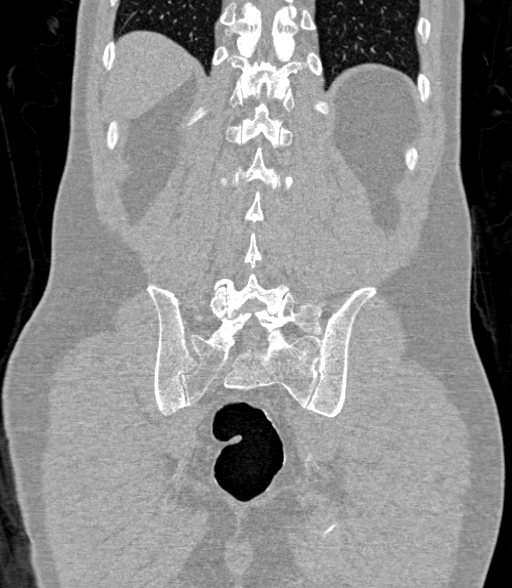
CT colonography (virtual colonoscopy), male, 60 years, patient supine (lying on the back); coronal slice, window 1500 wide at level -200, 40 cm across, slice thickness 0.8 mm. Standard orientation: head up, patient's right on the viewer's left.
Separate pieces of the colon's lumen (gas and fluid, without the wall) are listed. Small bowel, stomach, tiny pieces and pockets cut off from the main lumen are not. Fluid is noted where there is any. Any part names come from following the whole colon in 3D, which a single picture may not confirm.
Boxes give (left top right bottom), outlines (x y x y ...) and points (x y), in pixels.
The open lumen of the colon shows in one place.
1. Rectum near the sigmoid colon, near the midline: (213 403 282 500); 4.2 cm wide; gas, with bright residue at its wall.